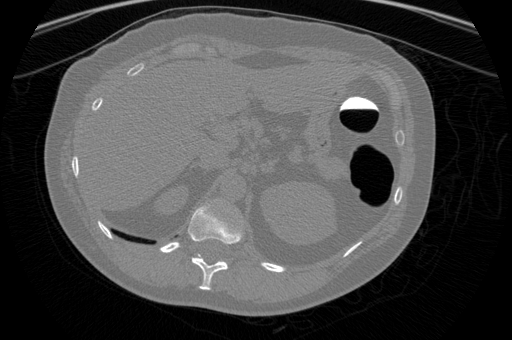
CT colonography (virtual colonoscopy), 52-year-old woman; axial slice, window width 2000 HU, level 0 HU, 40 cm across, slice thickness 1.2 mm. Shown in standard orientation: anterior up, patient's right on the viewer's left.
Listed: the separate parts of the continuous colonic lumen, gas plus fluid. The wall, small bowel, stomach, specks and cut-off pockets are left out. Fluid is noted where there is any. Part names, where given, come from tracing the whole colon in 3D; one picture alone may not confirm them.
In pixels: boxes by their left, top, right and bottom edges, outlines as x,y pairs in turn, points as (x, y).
Position: prone, as the fluid layers on the front side.
Level: about 14 cm above the top of the iliac crests. 2 separate pieces of colon lumen.
Transverse colon near the splenic flexure, on the patient's left, at (l=340, t=97, r=377, b=131): 2.6 cm wide, about 40% fluid, tagged (1350 HU), up to 12 mm deep, fluid at (l=340, t=97, r=377, b=111). Descending colon running into the splenic flexure, on the patient's left, at (l=350, t=145, r=393, b=205): 3.2 cm wide.